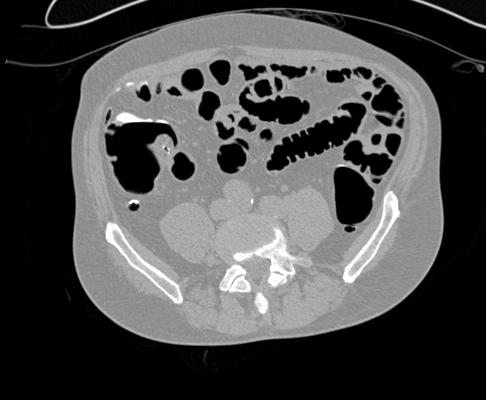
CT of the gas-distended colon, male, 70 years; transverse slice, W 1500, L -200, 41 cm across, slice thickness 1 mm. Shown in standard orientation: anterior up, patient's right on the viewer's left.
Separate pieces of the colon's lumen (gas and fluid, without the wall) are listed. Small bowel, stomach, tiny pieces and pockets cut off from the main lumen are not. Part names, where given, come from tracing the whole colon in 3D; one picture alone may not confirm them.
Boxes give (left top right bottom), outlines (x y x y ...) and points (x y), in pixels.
The fluid lies against the anterior wall of the bowel, so the patient is prone.
Level: about 2 cm below the iliac crests. Colon lumen: 2 pieces.
1. Cecum near the ascending colon, on the patient's right: outline (122 113 141 119 164 120 176 139 174 144 172 137 162 132 152 142 145 144 158 165 152 187 145 192 126 189 121 184 112 163 118 157 107 151 105 135 112 136 115 133 109 127 118 126 116 119); 3.4 cm wide; about 5% fluid, tagged bright, near 1020 HU, up to 12 mm deep, fluid at (116 113 146 126).
2. Sigmoid-descending junction, on the patient's left: (334 167 373 224); 3.0 cm wide; no fluid.